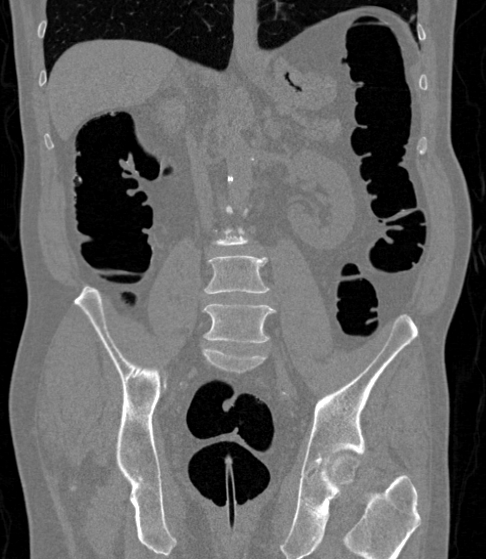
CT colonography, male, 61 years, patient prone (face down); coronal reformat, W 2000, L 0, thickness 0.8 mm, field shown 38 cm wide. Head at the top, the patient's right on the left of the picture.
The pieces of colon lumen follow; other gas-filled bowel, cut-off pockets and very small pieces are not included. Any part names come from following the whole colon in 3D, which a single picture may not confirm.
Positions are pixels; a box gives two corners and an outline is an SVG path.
10 separate pieces of colon lumen.
1. Stretch from the right colic (hepatic) flexure to the upper cecum or lowest ascending colon, on the patient's right: x1=75 y1=113 x2=159 y2=271; 4.4 cm wide; filled with gas.
2. Upper cecum or lowest ascending colon, on the patient's right: x1=107 y1=275 x2=139 y2=282; 0.6 cm wide; filled with gas.
3. Rectum near the sigmoid colon, near the midline: outline M211 382L226 384L232 390V394L221 403L224 413L235 405L242 394L251 395L257 403L266 405L273 431L265 449L251 446L238 433L237 426L231 431L204 438L192 433L187 423L188 410L196 392Z; 2.9 cm wide; gas only.
4. Rectum, near the midline: outline M225 441L234 442L248 450L268 472L266 486L241 504L236 499L232 465L234 458L229 453L222 458L225 484L223 505L204 496L190 478L189 464L194 455L204 447Z; 2.8 cm wide; gas only.
5. Loop of colon, near the midline: x1=229 y1=476 x2=233 y2=522; 0.3 cm wide; gas, with bright residue at its wall.
6. Junction of the sigmoid and descending colon, on the patient's left: x1=337 y1=278 x2=377 y2=335; 2.6 cm wide; filled with gas.
7. Descending colon near the sigmoid colon, on the patient's left: x1=342 y1=264 x2=358 y2=274; 0.8 cm wide; no fluid.
8. Descending colon near the left colic (splenic) flexure, on the patient's left: x1=343 y1=25 x2=415 y2=217; 4.1 cm wide; filled with gas.
9. Left colic (splenic) flexure, on the patient's left: x1=354 y1=16 x2=377 y2=22; 0.5 cm wide; no fluid.
10. Descending colon, on the patient's left: outline M416 211L421 212L424 220L418 224L425 226L423 244L416 243L422 250L417 261H412L407 269L396 271L376 267L370 259V252L376 243L382 239L387 244H393L394 240L386 232L404 228L401 224L387 223Z; 2.1 cm wide; filled with gas.